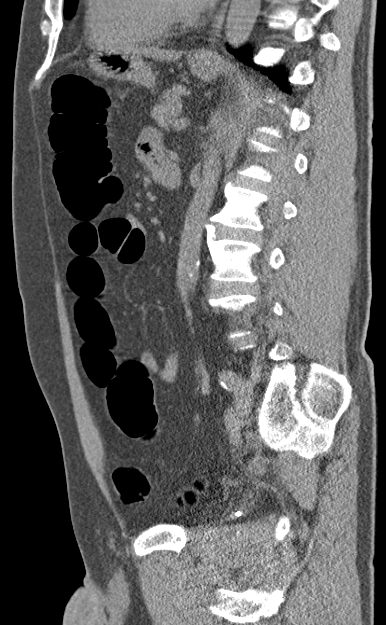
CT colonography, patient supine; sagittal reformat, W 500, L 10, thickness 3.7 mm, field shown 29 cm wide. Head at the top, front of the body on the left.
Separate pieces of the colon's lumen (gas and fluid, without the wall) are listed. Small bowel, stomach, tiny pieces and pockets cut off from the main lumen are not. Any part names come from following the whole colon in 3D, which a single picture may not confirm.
Boxes give (left top right bottom), outlines (x y x y ...) and points (x y), in pixels.
The plane lies 3 cm left of the midline. 3 separate pieces of colon lumen.
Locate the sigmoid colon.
(108 363 156 436), 3.2 cm wide, no fluid; outline (118 470 122 475 138 473 144 478 147 484 147 490 144 491 143 489 139 488 136 491 134 496 139 499 131 501 124 500 124 498 126 497 118 488 114 479 114 473), 1.5 cm wide, no fluid.
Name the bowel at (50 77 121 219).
Transverse colon, 3.1 cm wide, gas-filled, no fluid.